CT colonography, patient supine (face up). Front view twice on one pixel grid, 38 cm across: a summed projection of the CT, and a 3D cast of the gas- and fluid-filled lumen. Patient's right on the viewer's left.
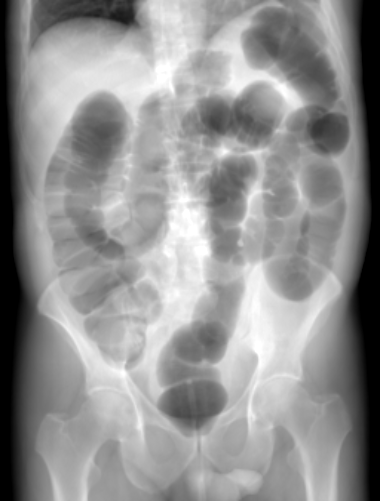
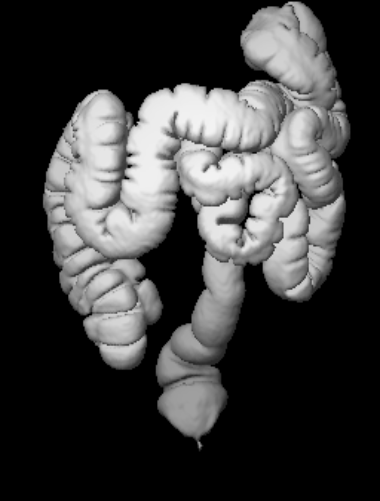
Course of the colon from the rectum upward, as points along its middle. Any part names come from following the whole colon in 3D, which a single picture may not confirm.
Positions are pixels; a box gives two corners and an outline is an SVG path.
Rectum: (x=199, y=447), (x=207, y=410), (x=191, y=386), (x=182, y=370).
Upper rectum or lowest sigmoid colon: (x=182, y=370), (x=198, y=344), (x=214, y=332).
Sigmoid colon: (x=214, y=332), (x=223, y=303), (x=223, y=268), (x=224, y=228), (x=228, y=191), (x=236, y=163), (x=235, y=178), (x=218, y=206), (x=219, y=239), (x=253, y=251), (x=268, y=218), (x=283, y=186), (x=258, y=168), (x=224, y=185), (x=197, y=175), (x=196, y=148), (x=206, y=119), (x=225, y=116), (x=256, y=134), (x=280, y=153), (x=279, y=190), (x=288, y=225), (x=285, y=244).
Sigmoid-descending junction: (x=285, y=244), (x=285, y=279), (x=309, y=276), (x=316, y=257).
Descending colon: (x=316, y=257), (x=326, y=220), (x=323, y=186), (x=309, y=167), (x=297, y=134), (x=316, y=128), (x=332, y=137), (x=328, y=124), (x=318, y=87), (x=299, y=52), (x=295, y=44).
Splenic flexure: (x=295, y=44), (x=270, y=26), (x=261, y=48).
Transverse colon: (x=261, y=48), (x=291, y=63), (x=314, y=88), (x=289, y=108), (x=262, y=105), (x=255, y=119), (x=240, y=130), (x=203, y=116), (x=169, y=113), (x=153, y=148), (x=152, y=186), (x=149, y=223), (x=118, y=244), (x=92, y=218), (x=97, y=180), (x=102, y=143).
Hepatic flexure: (x=102, y=143), (x=104, y=119), (x=100, y=134).
Ascending colon: (x=100, y=134), (x=82, y=166), (x=75, y=204), (x=81, y=241), (x=95, y=278), (x=108, y=288).
Upper cecum or lowest ascending colon: (x=108, y=288), (x=121, y=321).
Cecum: (x=121, y=321), (x=115, y=340), (x=122, y=337).
Centerline length 253 cm. It holds 3,700 mL of gas and 270 mL of fluid. Most fluid lies in the ascending colon (110 mL). Widest in the rectum, 5.1 cm. Above the top of the iliac crests, the splenic flexure rises 23 cm and the hepatic flexure 13 cm. A sigmoid loop reaches 14 cm above the top of the iliac crests.